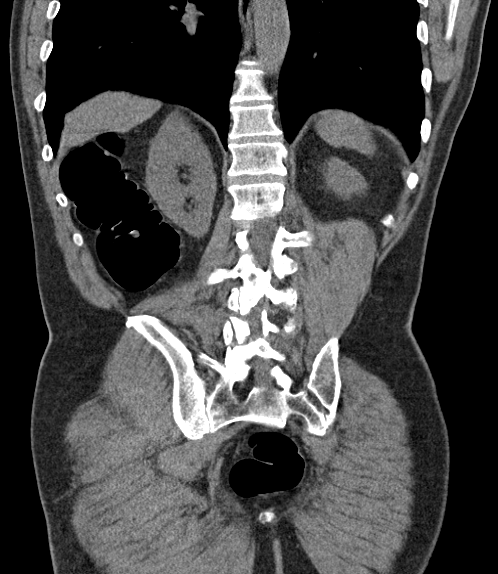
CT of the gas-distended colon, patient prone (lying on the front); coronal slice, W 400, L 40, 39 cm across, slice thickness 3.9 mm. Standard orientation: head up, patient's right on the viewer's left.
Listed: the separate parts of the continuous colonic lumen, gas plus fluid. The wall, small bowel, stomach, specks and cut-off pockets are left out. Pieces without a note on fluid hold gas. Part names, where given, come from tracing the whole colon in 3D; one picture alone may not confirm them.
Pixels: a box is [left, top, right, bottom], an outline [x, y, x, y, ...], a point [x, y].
The open lumen of the colon shows in 3 places.
Ascending colon near the right colic (hepatic) flexure, on the patient's right, at outline [88, 144, 118, 164, 114, 172, 131, 182, 134, 192, 145, 194, 145, 205, 151, 206, 147, 212, 159, 215, 155, 224, 166, 224, 177, 235, 177, 243, 172, 244, 177, 250, 175, 261, 140, 289, 125, 287, 111, 274, 101, 257, 100, 237, 109, 234, 106, 248, 111, 250, 120, 237, 135, 240, 142, 231, 137, 227, 117, 231, 123, 218, 106, 228, 102, 219, 95, 227, 88, 225, 78, 216, 76, 202, 81, 196, 71, 197, 63, 186, 63, 163]: 3.8 cm wide. Right colic (hepatic) flexure, on the patient's right, at [98, 135, 120, 150]: 1.1 cm wide. Rectum near the sigmoid colon at [231, 435, 302, 494]: 2.5 cm wide.